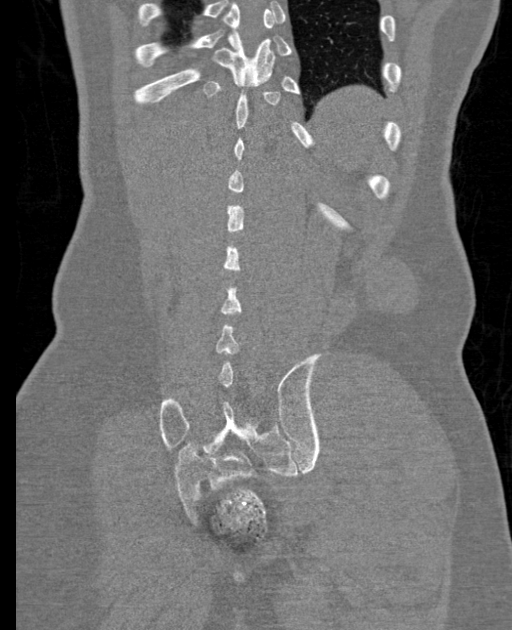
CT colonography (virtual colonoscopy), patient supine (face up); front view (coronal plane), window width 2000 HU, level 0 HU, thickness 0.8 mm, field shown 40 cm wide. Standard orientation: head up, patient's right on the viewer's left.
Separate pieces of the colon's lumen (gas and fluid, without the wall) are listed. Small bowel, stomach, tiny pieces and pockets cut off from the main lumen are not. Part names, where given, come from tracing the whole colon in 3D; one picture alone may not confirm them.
In pixels: boxes by their left, top, right and bottom edges, outlines as x,y pairs in turn, points as (x, y).
The open lumen of the colon shows in one place.
Rectum, near the midline, at (l=213, t=491, r=266, b=549): 3.9 cm wide, part gas, part fluid.